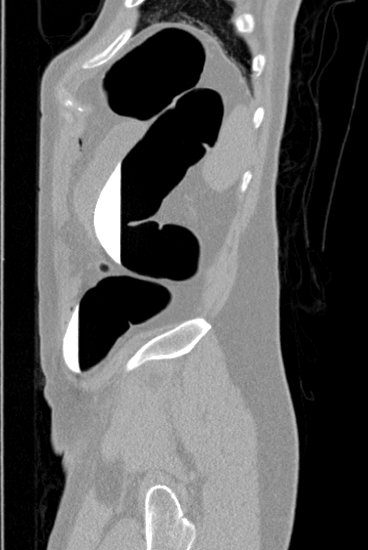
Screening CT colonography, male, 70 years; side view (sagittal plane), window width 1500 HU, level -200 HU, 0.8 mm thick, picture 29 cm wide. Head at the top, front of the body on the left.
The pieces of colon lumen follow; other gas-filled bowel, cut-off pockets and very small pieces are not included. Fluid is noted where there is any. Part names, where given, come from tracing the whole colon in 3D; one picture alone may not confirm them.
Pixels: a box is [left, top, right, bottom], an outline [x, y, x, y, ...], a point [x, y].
The fluid lies against the front wall of the bowel, so the patient is prone (face down).
The plane lies 12 cm left of the midline. 3 separate pieces of colon lumen.
Loop of colon at outline [109, 277, 156, 284, 167, 290, 169, 299, 144, 321, 128, 321, 128, 328, 97, 363, 74, 371, 66, 365, 62, 352, 68, 324, 86, 292]: 4.0 cm wide, 15% of it is fluid, contrast-tagged, about 960 HU, up to 15 mm deep, fluid at [62, 307, 80, 371]. Loop of colon at outline [198, 89, 213, 90, 221, 100, 222, 116, 213, 144, 200, 143, 203, 155, 187, 167, 153, 214, 126, 223, 136, 226, 153, 221, 159, 230, 166, 224, 186, 228, 198, 245, 196, 268, 182, 280, 142, 275, 116, 261, 99, 241, 94, 228, 96, 203, 117, 165, 155, 121, 174, 109, 183, 95]: 4.4 cm wide, 15% of it is fluid, tagged bright, near 960 HU, up to 22 mm deep, fluid at [94, 164, 121, 262]. Loop of colon at [104, 28, 204, 119]: 5.1 cm wide.